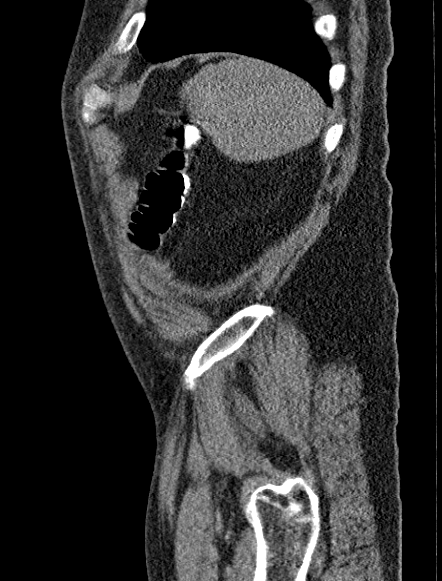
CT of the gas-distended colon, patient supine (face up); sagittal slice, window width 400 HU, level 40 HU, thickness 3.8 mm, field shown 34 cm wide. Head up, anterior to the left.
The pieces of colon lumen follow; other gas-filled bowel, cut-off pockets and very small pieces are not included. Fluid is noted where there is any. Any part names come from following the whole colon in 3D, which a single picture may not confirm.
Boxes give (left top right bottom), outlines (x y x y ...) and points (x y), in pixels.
The plane lies 13 cm left of the midline. 2 separate pieces of colon lumen.
Descending colon at outline (160 171 185 174 188 186 185 192 178 192 179 205 171 212 171 222 163 231 155 232 157 243 149 247 140 242 132 230 132 224 137 227 140 225 132 219 132 216 133 213 145 216 140 207 147 209 152 207 141 198 144 191 150 191 146 186 148 175 153 173 160 178 162 176): 2.3 cm wide, 5% of it is fluid, tagged bright, near 590 HU, up to 7 mm deep, fluid at (180 173 188 192). Descending colon near the left colic (splenic) flexure at (184 126 197 140): 0.9 cm wide, filled with fluid, tagged (680 HU).